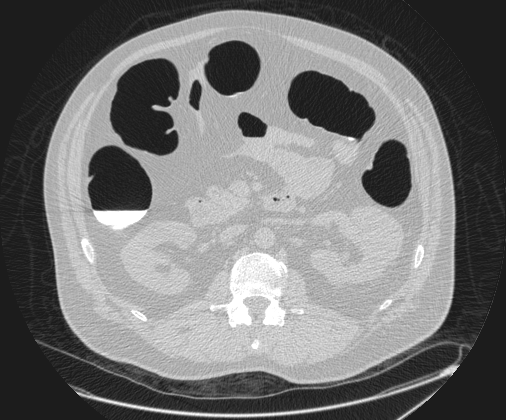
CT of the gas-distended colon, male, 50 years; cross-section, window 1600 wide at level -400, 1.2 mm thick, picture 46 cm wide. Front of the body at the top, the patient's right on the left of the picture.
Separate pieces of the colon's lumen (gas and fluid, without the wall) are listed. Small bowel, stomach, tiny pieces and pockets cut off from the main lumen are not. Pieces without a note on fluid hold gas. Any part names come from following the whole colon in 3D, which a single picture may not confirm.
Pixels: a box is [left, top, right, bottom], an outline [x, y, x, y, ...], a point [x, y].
Position: supine (face up), as the fluid layers on the posterior side.
Level: about 12 cm above the top of the iliac crests. Colon lumen: 5 pieces.
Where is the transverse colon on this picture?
On the patient's right, [111, 59, 178, 154], 4.0 cm wide; near the midline, [205, 41, 259, 94], 4.5 cm wide; on the patient's left, outline [308, 71, 340, 81, 350, 92, 364, 98, 373, 111, 374, 119, 360, 138, 328, 130, 294, 113, 288, 99, 291, 84, 299, 74], 4.5 cm wide.
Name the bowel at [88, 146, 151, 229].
Ascending colon, 5.6 cm wide, about 20% fluid, tagged bright, near 1050 HU, up to 19 mm deep, fluid at [94, 209, 146, 229].
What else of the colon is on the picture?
Descending colon, on the patient's left, [362, 140, 410, 206], 3.9 cm wide.